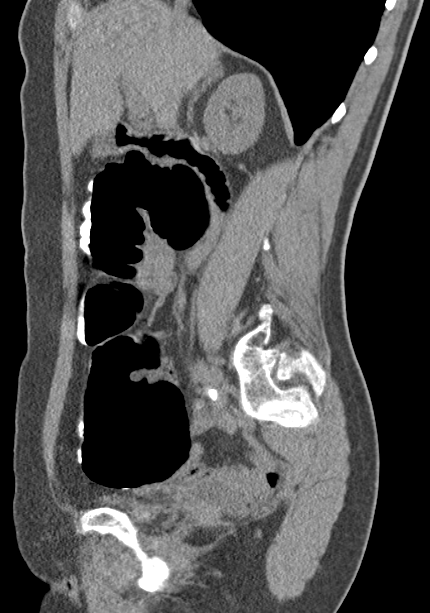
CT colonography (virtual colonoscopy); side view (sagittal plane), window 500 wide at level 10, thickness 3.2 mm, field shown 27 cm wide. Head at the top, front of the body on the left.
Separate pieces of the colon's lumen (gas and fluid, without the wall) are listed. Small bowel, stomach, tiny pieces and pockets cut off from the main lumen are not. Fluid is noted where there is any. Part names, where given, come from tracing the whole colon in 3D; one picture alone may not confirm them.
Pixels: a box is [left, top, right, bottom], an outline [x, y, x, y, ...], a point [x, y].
Position: prone, as the fluid layers on the anterior side.
The plane lies 4 cm right of the midline. Colon lumen: 3 pieces.
Transverse colon at [78, 283, 141, 344]: 2.9 cm wide, 15% of it is fluid, tagged bright, near 550 HU, up to 6 mm deep, fluid at [78, 296, 87, 344]. Cecum at [79, 337, 187, 487]: 6.3 cm wide, under 5% fluid, contrast-tagged, about 220 HU, up to 4 mm deep, fluid at [79, 412, 85, 439]. Stretch from the transverse colon to the ascending colon at outline [131, 152, 140, 153, 151, 167, 169, 172, 175, 167, 189, 169, 201, 188, 205, 219, 193, 242, 178, 248, 168, 235, 163, 237, 156, 232, 151, 210, 135, 205, 133, 209, 143, 228, 141, 242, 132, 245, 139, 250, 140, 257, 121, 263, 132, 270, 131, 275, 124, 277, 107, 272, 92, 253, 84, 251, 81, 228, 86, 220, 84, 207, 94, 196, 95, 179, 108, 164, 124, 166]: 3.4 cm wide, about 5% fluid, contrast-tagged, about 1300 HU, up to 8 mm deep, fluid at [81, 198, 92, 253].